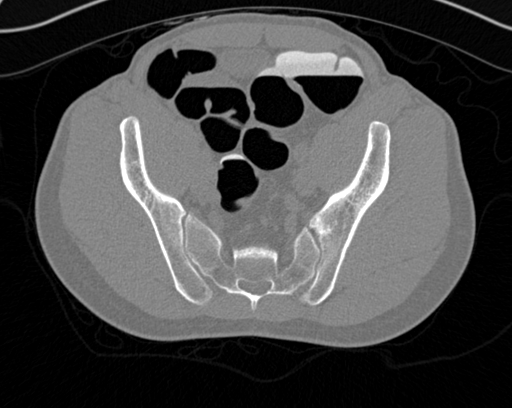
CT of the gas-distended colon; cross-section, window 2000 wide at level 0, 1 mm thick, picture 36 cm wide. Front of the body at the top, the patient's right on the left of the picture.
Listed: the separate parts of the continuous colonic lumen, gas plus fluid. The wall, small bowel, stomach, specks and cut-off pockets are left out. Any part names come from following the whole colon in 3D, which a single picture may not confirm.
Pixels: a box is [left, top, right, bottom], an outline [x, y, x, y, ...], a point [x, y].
Position: prone (lying on the front), as the fluid layers on the anterior side.
Level: about 8 cm below the iliac crests. The open lumen of the colon shows in 4 places.
1. Loop of colon, near the midline: [218, 154, 257, 210]; 2.5 cm wide; fluid fills about 10%, tagged bright, near 740 HU, up to 6 mm deep, fluid at [222, 154, 243, 161].
2. Loop of colon, near the midline: [243, 128, 287, 169]; 2.1 cm wide; gas only.
3. Loop of colon, near the midline: outline [284, 52, 283, 80, 299, 96, 302, 112, 296, 121, 277, 126, 256, 118, 254, 112, 256, 105, 251, 96, 251, 87, 257, 74, 263, 69, 272, 67, 276, 57]; 2.9 cm wide; 15% of it is fluid, contrast-tagged, about 530 HU, up to 19 mm deep, fluid at [257, 52, 285, 78].
4. Loop of colon, on the patient's left: [293, 51, 363, 112]; 3.8 cm wide; 50% of it is fluid, contrast-tagged, about 560 HU, up to 19 mm deep, fluid at [293, 51, 363, 77].